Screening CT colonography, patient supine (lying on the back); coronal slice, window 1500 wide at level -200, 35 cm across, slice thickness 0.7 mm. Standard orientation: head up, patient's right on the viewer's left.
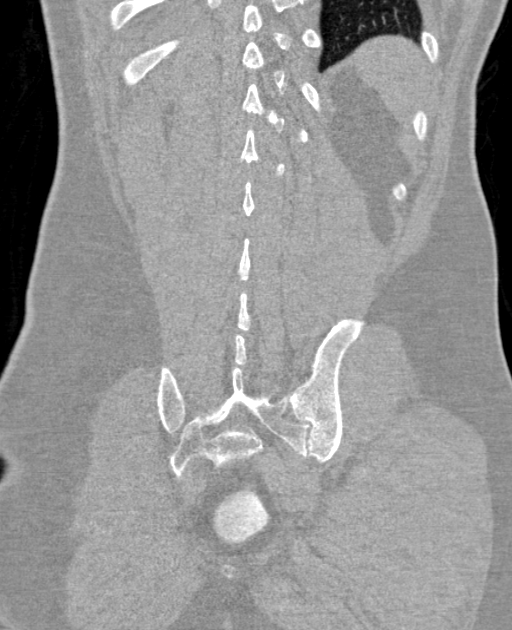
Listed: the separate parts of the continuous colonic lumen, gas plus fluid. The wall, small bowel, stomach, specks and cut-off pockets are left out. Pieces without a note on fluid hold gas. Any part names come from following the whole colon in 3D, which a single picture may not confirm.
Pixels: a box is [left, top, right, bottom], an outline [x, y, x, y, ...], a point [x, y].
One piece of colon lumen.
1. Rectum, near the midline: [212, 491, 269, 542]; 3.0 cm wide; filled with fluid, contrast-tagged, about 330 HU.